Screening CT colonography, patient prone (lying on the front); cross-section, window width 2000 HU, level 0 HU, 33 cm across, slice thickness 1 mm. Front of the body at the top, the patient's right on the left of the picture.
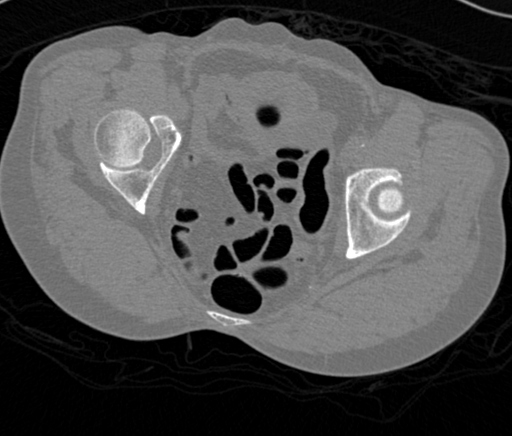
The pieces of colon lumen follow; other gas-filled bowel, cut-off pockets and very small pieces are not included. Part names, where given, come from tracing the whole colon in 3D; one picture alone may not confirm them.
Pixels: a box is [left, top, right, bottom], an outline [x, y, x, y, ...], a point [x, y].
The slice lies about 12 cm below the top of the iliac crests. The open lumen of the colon shows in 4 places.
Upper rectum or lowest sigmoid colon, near the midline, at [211, 275, 260, 313]: 2.1 cm wide, filled with gas. Rectum, near the midline, at [255, 268, 285, 286]: 1.1 cm wide, filled with gas. Transverse colon, near the midline, at [259, 108, 277, 124]: 1.0 cm wide, gas-filled, no fluid. Sigmoid colon, on the patient's left, at [300, 150, 327, 231]: 1.6 cm wide, filled with gas.
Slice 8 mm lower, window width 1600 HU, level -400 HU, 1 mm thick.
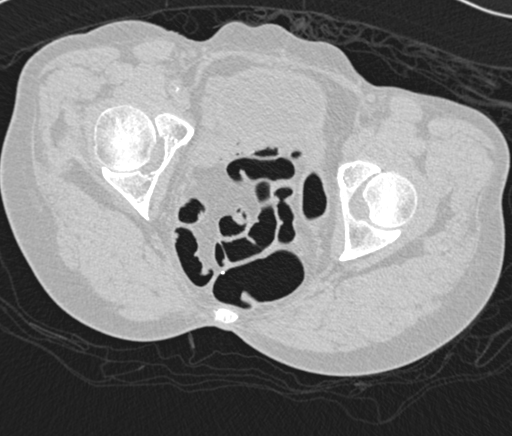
2 separate pieces of colon lumen.
Rectum near the sigmoid colon, near the midline, at outline [281, 251, 295, 256, 302, 267, 302, 279, 290, 292, 271, 300, 258, 300, 242, 290, 239, 299, 248, 305, 245, 307, 222, 301, 215, 296, 214, 284, 220, 275]: 2.7 cm wide, no fluid. Sigmoid colon, on the patient's left, at [303, 174, 325, 217]: 1.4 cm wide, gas only.
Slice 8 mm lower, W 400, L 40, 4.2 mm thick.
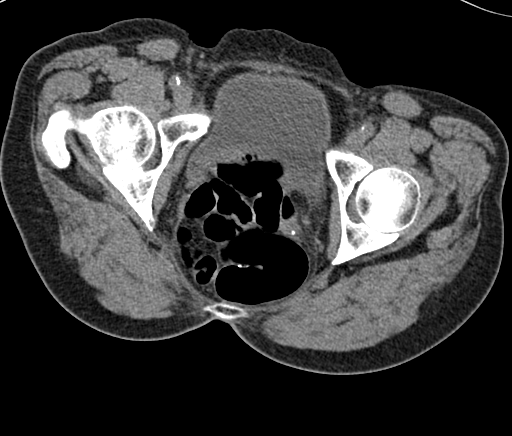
The open lumen of the colon shows in one place.
Rectum, near the midline, at [217, 234, 306, 302]: 2.7 cm wide, no fluid.